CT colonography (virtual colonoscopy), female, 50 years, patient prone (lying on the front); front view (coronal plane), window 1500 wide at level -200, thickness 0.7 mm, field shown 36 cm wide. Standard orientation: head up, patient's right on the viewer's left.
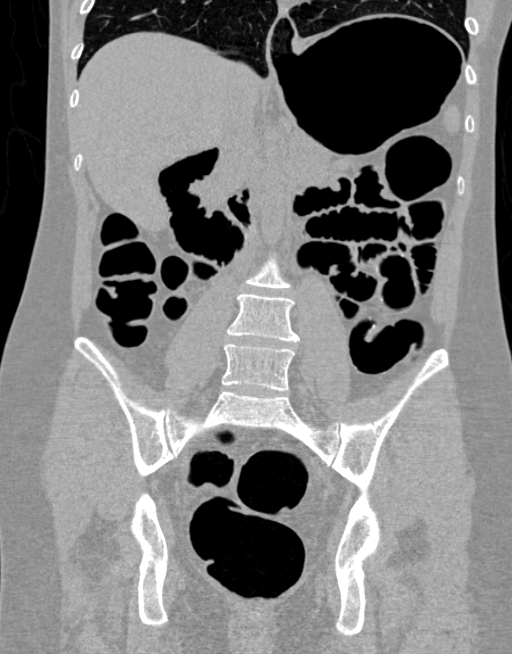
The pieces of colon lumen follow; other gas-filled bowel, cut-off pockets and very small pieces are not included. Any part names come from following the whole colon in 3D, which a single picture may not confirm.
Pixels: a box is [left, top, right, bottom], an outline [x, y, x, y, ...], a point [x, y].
The open lumen of the colon shows in 9 places.
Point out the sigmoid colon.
On the patient's right, [189, 452, 232, 486], 2.1 cm wide, gas-filled, no fluid; sigmoid colon near the rectum, near the midline, [238, 450, 307, 513], 4.0 cm wide, gas-filled, no fluid.
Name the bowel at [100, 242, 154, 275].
Hepatic flexure, 2.0 cm wide, no fluid.
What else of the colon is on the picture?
Upper cecum or lowest ascending colon, on the patient's right, outline [134, 280, 153, 282, 155, 290, 147, 295, 151, 301, 148, 315, 124, 323, 128, 326, 144, 326, 146, 332, 143, 340, 137, 345, 125, 346, 119, 344, 113, 335, 110, 324, 112, 317, 100, 310, 96, 301, 100, 289, 105, 290, 112, 299, 118, 297, 116, 287, 104, 282], 2.2 cm wide, gas-filled, no fluid.
Hepatic flexure, on the patient's right, [101, 214, 137, 245], 1.8 cm wide, gas-filled, no fluid.
Rectum near the sigmoid colon, across the midline, [190, 497, 304, 597], 5.5 cm wide, gas only.
Sigmoid-descending junction, on the patient's left, [350, 320, 422, 373], 2.4 cm wide, no fluid.
Descending colon, on the patient's left, [381, 256, 414, 307], 2.1 cm wide, gas-filled, no fluid.
Descending colon, on the patient's left, [386, 136, 450, 199], 4.0 cm wide, no fluid.